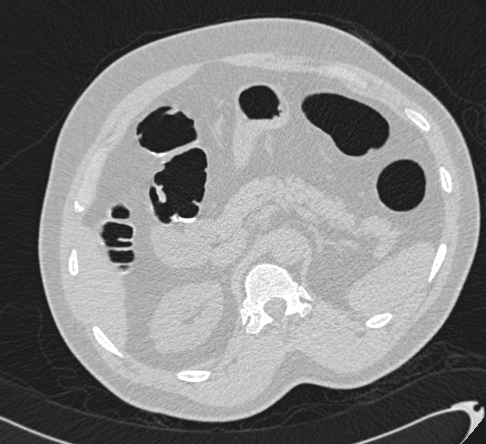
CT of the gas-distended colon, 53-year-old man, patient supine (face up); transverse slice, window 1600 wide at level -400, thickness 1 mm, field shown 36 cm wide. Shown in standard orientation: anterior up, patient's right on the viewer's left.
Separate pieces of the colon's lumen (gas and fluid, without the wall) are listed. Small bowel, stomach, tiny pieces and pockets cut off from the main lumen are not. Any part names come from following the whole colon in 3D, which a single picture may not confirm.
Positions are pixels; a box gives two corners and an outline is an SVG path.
Height: about 14 cm above the top of the iliac crests. 7 separate pieces of colon lumen.
Right colic (hepatic) flexure, on the patient's right, at x1=102 y1=223 x2=131 y2=246: 1.2 cm wide, filled with gas. Right colic (hepatic) flexure, on the patient's right, at x1=109 y1=251 x2=133 y2=261: 0.8 cm wide, filled with gas. Right colic (hepatic) flexure, on the patient's right, at x1=112 y1=207 x2=128 y2=217: 0.9 cm wide, gas only. Transverse colon, on the patient's right, at outline M162 107H169L162 113L163 115H174L181 112L192 120L191 126L195 137L188 142L165 150V154L157 156L140 143L142 133H137V128L146 117Z: 2.8 cm wide, under 5% fluid, contrast-tagged, about 330 HU, up to 4 mm deep, fluid at x1=153 y1=152 x2=165 y2=156. Transverse colon, on the patient's right, at x1=150 y1=148 x2=206 y2=222: 3.1 cm wide, a little fluid, tagged bright, near 700 HU, fluid at x1=173 y1=213 x2=194 y2=221. Transverse colon near the left colic (splenic) flexure, on the patient's left, at outline M320 94L342 96L377 112L388 126L384 142L359 155L345 153L329 133L307 117L302 108L306 98Z: 3.6 cm wide, gas only. Descending colon near the left colic (splenic) flexure, on the patient's left, at x1=377 y1=160 x2=424 y2=210: 3.5 cm wide, filled with gas.